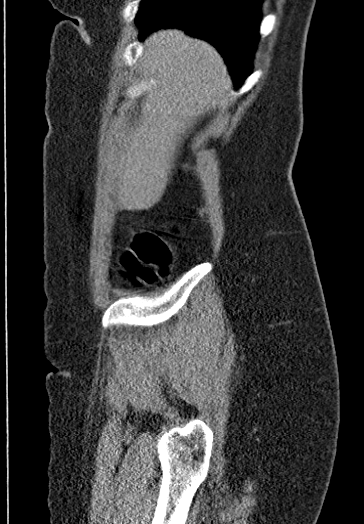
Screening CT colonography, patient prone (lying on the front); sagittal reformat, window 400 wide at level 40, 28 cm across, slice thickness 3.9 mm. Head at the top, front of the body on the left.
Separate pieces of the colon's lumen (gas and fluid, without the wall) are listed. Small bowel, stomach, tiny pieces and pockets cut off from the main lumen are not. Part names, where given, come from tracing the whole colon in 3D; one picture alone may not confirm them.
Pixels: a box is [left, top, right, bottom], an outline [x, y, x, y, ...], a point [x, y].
The plane lies 12 cm right of the midline. Colon lumen: 2 pieces.
Cecum near the ascending colon at [135, 235, 166, 262]: 1.8 cm wide, gas only. Cecum at [139, 270, 152, 277]: 0.6 cm wide, gas only.